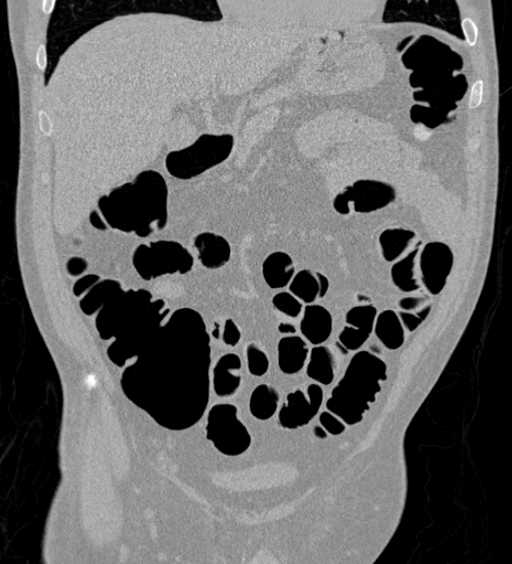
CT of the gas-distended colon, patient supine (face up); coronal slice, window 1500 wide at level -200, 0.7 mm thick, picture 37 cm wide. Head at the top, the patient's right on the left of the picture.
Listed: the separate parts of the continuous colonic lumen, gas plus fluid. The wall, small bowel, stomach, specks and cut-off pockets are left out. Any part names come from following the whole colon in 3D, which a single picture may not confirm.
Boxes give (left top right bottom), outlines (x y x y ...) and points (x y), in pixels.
The open lumen of the colon shows in 10 places.
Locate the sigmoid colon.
On the patient's right, (207 405 249 454), 2.4 cm wide, gas-filled, no fluid; near the midline, (214 354 239 394), 1.5 cm wide, gas only; on the patient's left, outline (323 413 329 414 343 426 339 433 330 432 321 422 320 416), 0.9 cm wide, gas only; on the patient's left, outline (363 351 384 364 385 379 379 378 376 381 379 390 373 394 373 401 365 402 368 407 363 409 360 420 348 423 330 410 327 402 333 396 333 390 344 378 351 360 357 353), 2.5 cm wide, no fluid.
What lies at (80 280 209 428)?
Cecum near the ascending colon, 5.5 cm wide, gas only.
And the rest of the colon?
Ascending colon near the hepatic flexure, on the patient's right, (68 258 85 274), 1.1 cm wide, filled with gas.
Ascending colon, on the patient's right, (74 275 98 295), 0.8 cm wide, gas-filled, no fluid.
Hepatic flexure, on the patient's right, (91 212 104 227), 0.6 cm wide, filled with gas.
Hepatic flexure, on the patient's right, (99 171 166 235), 3.3 cm wide, filled with gas.
Splenic flexure running into the transverse colon, on the patient's left, outline (422 35 431 36 460 57 461 66 451 75 463 75 466 83 464 93 454 102 456 106 447 111 447 120 433 127 420 120 414 122 411 118 414 105 429 108 430 104 414 97 415 92 424 88 411 85 410 76 414 71 402 59), 3.1 cm wide, gas only.